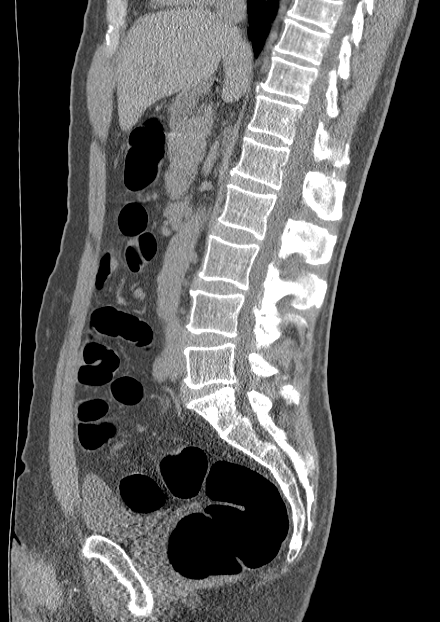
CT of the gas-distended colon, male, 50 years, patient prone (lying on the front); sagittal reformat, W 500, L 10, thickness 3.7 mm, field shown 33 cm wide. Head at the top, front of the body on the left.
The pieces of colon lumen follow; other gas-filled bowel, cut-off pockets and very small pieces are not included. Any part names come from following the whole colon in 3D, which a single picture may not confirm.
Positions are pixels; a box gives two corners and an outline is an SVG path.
The plane lies in the midline. The open lumen of the colon shows in 4 places.
| Part | Place | Width | Content |
| --- | --- | --- | --- |
| sigmoid colon | x1=121 y1=475 x2=163 y2=511 | 2.4 cm | filled with gas |
| transverse colon | x1=125 y1=128 x2=163 y2=189 | 2.2 cm | gas only |
| sigmoid colon | x1=162 y1=447 x2=206 y2=497 | 2.6 cm | filled with gas |
| rectum near the sigmoid colon | outline M218 462L252 471L276 489L285 510L286 533L275 554L258 566H249L230 551L239 570L187 576L176 569L170 554L171 537L180 523L196 514L214 525L213 514L206 510L212 506L240 512L247 509L244 503L209 496L207 481Z | 4.0 cm | no fluid |